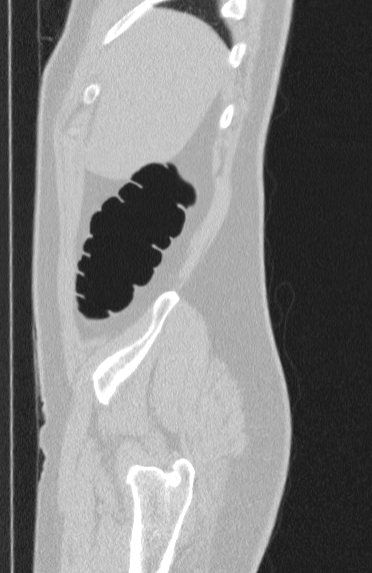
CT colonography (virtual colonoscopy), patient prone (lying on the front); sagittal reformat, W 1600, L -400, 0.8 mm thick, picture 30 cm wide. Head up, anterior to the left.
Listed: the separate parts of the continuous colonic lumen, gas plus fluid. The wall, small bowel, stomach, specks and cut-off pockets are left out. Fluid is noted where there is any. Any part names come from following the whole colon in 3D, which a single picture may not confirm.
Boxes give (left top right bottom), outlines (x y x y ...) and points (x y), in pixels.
The plane lies 13 cm right of the midline. Colon lumen: one piece.
1. Ascending colon near the cecum: outline (152 164 166 169 173 166 178 177 192 188 193 202 186 206 175 204 184 215 181 229 176 236 168 237 165 248 150 245 160 253 160 261 145 284 131 286 127 304 118 310 108 308 106 316 88 316 79 308 78 297 84 299 85 295 77 291 76 284 78 275 85 276 79 262 83 256 91 257 84 246 93 237 92 218 111 198 124 203 119 192 127 184 142 189 132 178); 4.9 cm wide.